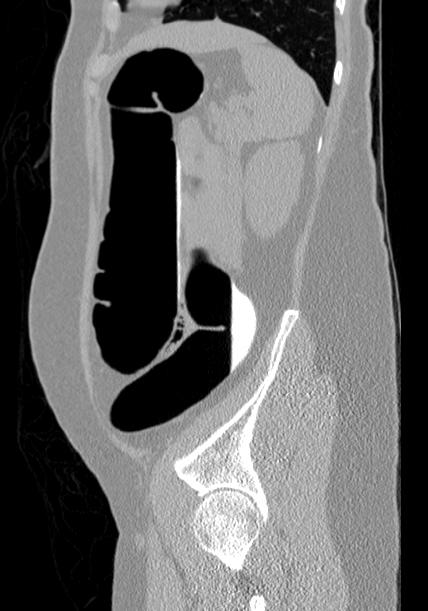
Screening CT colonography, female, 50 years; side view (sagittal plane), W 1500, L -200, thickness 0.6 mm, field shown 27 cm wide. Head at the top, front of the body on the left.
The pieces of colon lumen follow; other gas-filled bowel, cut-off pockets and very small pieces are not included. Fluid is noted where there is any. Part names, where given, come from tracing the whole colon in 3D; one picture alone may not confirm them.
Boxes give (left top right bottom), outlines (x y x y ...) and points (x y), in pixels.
The fluid lies against the posterior wall of the bowel, so the patient is supine (face up).
The plane lies 9 cm left of the midline. 2 separate pieces of colon lumen.
Splenic flexure running into the transverse colon at outline (157 48 188 56 202 77 198 97 184 110 166 109 156 91 150 93 156 106 120 108 136 114 163 112 170 119 169 139 180 163 180 283 176 300 179 309 172 318 169 336 149 363 132 373 122 373 104 359 93 323 95 305 112 304 94 294 96 274 106 271 99 267 98 260 111 209 115 160 111 110 120 107 111 104 108 94 129 57): 4.9 cm wide, under 5% fluid, tagged (430 HU), up to 4 mm deep, fluid at (175 153 180 286). Descending colon near the sigmoid colon at outline (199 255 226 274 251 301 256 323 249 349 234 369 200 400 158 424 122 430 113 424 111 411 126 386 167 360 198 330 223 332 227 328 224 324 197 323 188 309 186 284): 3.3 cm wide, about 15% fluid, tagged (710 HU), up to 18 mm deep, fluid at (229 281 256 370).